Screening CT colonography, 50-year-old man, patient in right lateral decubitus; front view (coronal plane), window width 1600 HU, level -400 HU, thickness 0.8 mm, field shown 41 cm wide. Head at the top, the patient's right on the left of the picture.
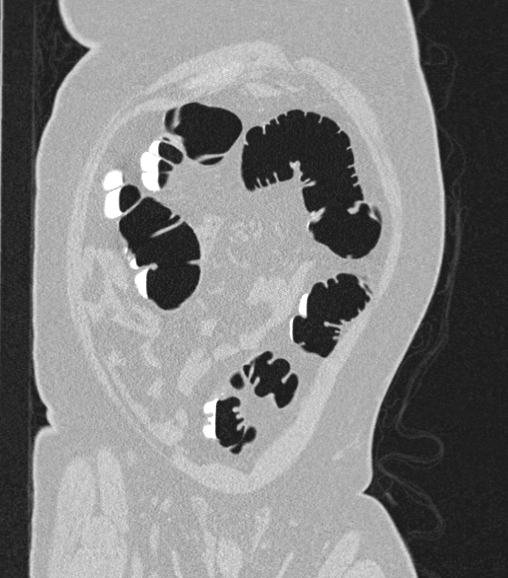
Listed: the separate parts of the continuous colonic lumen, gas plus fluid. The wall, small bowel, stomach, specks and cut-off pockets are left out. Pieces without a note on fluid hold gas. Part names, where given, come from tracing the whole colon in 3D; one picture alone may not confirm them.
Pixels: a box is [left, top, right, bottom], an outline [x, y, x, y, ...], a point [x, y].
The open lumen of the colon shows in 18 places.
Hepatic flexure, on the patient's right, at [105, 172, 120, 188]: 0.9 cm wide, fluid-filled, almost no gas, contrast-tagged, about 810 HU. Hepatic flexure, on the patient's right, at [106, 189, 119, 217]: 1.0 cm wide, filled with fluid, contrast-tagged, about 810 HU. Cecum near the ascending colon, on the patient's right, at outline [147, 197, 169, 209, 169, 219, 179, 217, 151, 237, 184, 222, 198, 244, 199, 257, 187, 261, 198, 266, 197, 283, 190, 295, 169, 309, 160, 307, 147, 293, 147, 273, 158, 265, 154, 261, 138, 265, 136, 254, 129, 249, 119, 226, 120, 220]: 3.4 cm wide, gas-filled; some tagged residue lies along the wall. Upper cecum or lowest ascending colon, on the patient's right, at [120, 184, 139, 211]: 1.5 cm wide. Colon, on the patient's right, at [136, 269, 146, 295]: 0.8 cm wide, fluid-filled, almost no gas, contrast-tagged, about 880 HU. Colon, on the patient's right, at [141, 153, 159, 188]: 1.3 cm wide, fluid-filled, almost no gas, contrast-tagged, about 920 HU. Transverse colon, on the patient's right, at [159, 143, 182, 163]: 1.2 cm wide. Transverse colon, on the patient's right, at [159, 160, 171, 186]: 0.8 cm wide, gas-filled; some tagged residue lies along the wall. Transverse colon, on the patient's right, at [165, 109, 174, 130]: 0.6 cm wide. Transverse colon, on the patient's right, at [173, 103, 241, 159]: 3.7 cm wide. Transverse colon, on the patient's right, at [201, 157, 222, 164]: 0.5 cm wide. Colon, on the patient's right, at [204, 416, 214, 437]: 0.8 cm wide, fluid-filled, almost no gas, tagged (970 HU). Sigmoid colon, near the midline, at outline [229, 397, 236, 397, 239, 400, 238, 405, 234, 405, 231, 408, 233, 412, 238, 412, 235, 414, 236, 419, 243, 419, 236, 425, 236, 430, 239, 431, 243, 426, 243, 435, 250, 427, 255, 431, 253, 438, 243, 443, 237, 453, 231, 451, 237, 445, 236, 443, 224, 446, 216, 435, 217, 401, 214, 404, 214, 412, 212, 410, 205, 411, 207, 403, 215, 399, 217, 401]: 1.7 cm wide, about 5% fluid, tagged (970 HU), up to 9 mm deep, fluid at [205, 401, 215, 412]. Sigmoid colon, near the midline, at [230, 374, 243, 388]: 0.9 cm wide. Transverse colon, on the patient's left, at outline [295, 109, 301, 110, 304, 116, 307, 112, 318, 114, 318, 123, 321, 122, 323, 117, 327, 117, 339, 128, 336, 132, 343, 131, 349, 140, 349, 145, 345, 148, 351, 150, 353, 163, 346, 167, 349, 169, 353, 168, 354, 173, 350, 177, 356, 177, 357, 180, 352, 185, 359, 185, 362, 199, 355, 200, 353, 205, 346, 210, 350, 214, 355, 214, 363, 203, 369, 209, 367, 214, 370, 218, 378, 222, 380, 221, 375, 214, 376, 210, 380, 218, 380, 230, 376, 243, 367, 253, 359, 257, 352, 257, 350, 253, 344, 257, 314, 238, 313, 231, 310, 230, 309, 225, 320, 220, 325, 207, 322, 206, 317, 210, 314, 209, 311, 211, 307, 209, 302, 190, 304, 187, 314, 185, 316, 181, 310, 180, 306, 182, 310, 180, 309, 178, 301, 180, 303, 173, 300, 170, 301, 164, 298, 160, 288, 162, 292, 170, 292, 176, 289, 179, 279, 180, 277, 173, 274, 171, 272, 175, 275, 181, 273, 182, 270, 182, 266, 178, 265, 181, 267, 184, 263, 185, 257, 177, 256, 181, 259, 186, 254, 184, 254, 187, 250, 189, 245, 184, 242, 176, 242, 154, 244, 146, 249, 144, 246, 134, 255, 126, 261, 127, 262, 133, 265, 134, 265, 127, 271, 123, 271, 120, 274, 119, 278, 124, 279, 115, 284, 114, 286, 116, 288, 111]: 4.0 cm wide. Sigmoid colon, near the midline, at outline [267, 351, 271, 353, 271, 357, 266, 361, 267, 364, 270, 365, 277, 359, 283, 359, 289, 365, 288, 371, 280, 379, 283, 384, 292, 374, 297, 379, 297, 384, 290, 400, 281, 407, 278, 406, 274, 393, 269, 392, 263, 396, 258, 396, 255, 393, 255, 388, 260, 382, 258, 375, 252, 383, 250, 381, 254, 373, 255, 359]: 1.8 cm wide. Descending colon near the sigmoid colon, on the patient's left, at outline [341, 273, 355, 276, 369, 299, 348, 321, 340, 319, 341, 324, 323, 322, 325, 326, 339, 329, 335, 329, 334, 332, 338, 334, 331, 337, 336, 340, 332, 349, 322, 356, 304, 349, 304, 341, 294, 340, 293, 322, 297, 316, 303, 319, 307, 317, 308, 297, 314, 285, 320, 282, 327, 288, 328, 279, 337, 283, 337, 275]: 3.0 cm wide, gas, with bright residue at its wall. Descending colon, on the patient's left, at [300, 294, 306, 314]: 0.5 cm wide, fluid-filled, almost no gas, tagged bright, near 1000 HU.